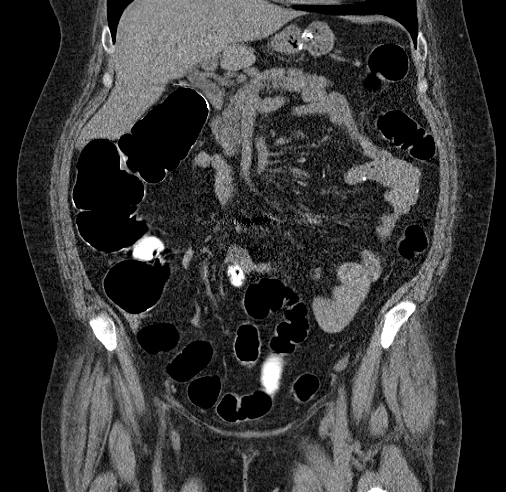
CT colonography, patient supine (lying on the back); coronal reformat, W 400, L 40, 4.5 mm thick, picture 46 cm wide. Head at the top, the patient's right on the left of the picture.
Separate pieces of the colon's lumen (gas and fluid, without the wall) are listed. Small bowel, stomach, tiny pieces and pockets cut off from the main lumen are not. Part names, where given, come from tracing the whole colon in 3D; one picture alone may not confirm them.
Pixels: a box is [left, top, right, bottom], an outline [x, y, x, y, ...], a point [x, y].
10 separate pieces of colon lumen.
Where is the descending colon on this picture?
On the patient's left, outline [394, 111, 398, 111, 413, 122, 415, 125, 413, 130, 415, 132, 420, 129, 423, 130, 422, 134, 416, 136, 416, 138, 409, 142, 405, 148, 405, 142, 403, 140, 396, 144, 395, 140, 397, 137, 395, 135, 385, 135, 380, 125, 381, 120, 388, 113, 391, 114], 2.1 cm wide, gas only; on the patient's left, [411, 137, 433, 158], 1.6 cm wide, filled with gas.
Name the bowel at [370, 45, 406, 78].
Splenic flexure, 2.6 cm wide, filled with gas.
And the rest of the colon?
Hepatic flexure running into the ascending colon, on the patient's right, [73, 140, 142, 249], 4.2 cm wide, gas, with bright residue at its wall.
Cecum, on the patient's right, [105, 260, 165, 312], 4.2 cm wide, gas-filled; some tagged residue lies along the wall.
Transverse colon running into the hepatic flexure, on the patient's right, outline [182, 89, 192, 90, 205, 101, 205, 118, 176, 166, 163, 167, 161, 179, 148, 181, 139, 170, 130, 168, 129, 154, 120, 148, 119, 141, 125, 135, 133, 137, 132, 129, 139, 121], 4.8 cm wide, gas-filled; some tagged residue lies along the wall.
Sigmoid colon, near the midline, [245, 279, 284, 317], 2.3 cm wide, no fluid.
Sigmoid colon, on the patient's left, outline [295, 310, 301, 311, 300, 316, 306, 325, 304, 328, 305, 334, 300, 340, 296, 341, 293, 338, 290, 338, 287, 341, 288, 344, 292, 346, 291, 350, 276, 350, 273, 348, 272, 344, 275, 339, 280, 337, 277, 328, 282, 323, 287, 325, 292, 324, 293, 321, 288, 314, 290, 311], 1.5 cm wide, gas-filled, no fluid.
Sigmoid colon, on the patient's left, [297, 376, 317, 398], 1.6 cm wide, no fluid.
Sigmoid-descending junction, on the patient's left, outline [411, 226, 417, 226, 421, 229, 421, 232, 426, 243, 423, 244, 421, 248, 415, 248, 405, 243, 403, 245, 404, 249, 407, 250, 410, 254, 410, 256, 405, 256, 401, 253, 400, 249, 402, 245, 405, 243, 405, 240, 410, 238, 412, 235, 407, 232, 407, 229], 1.3 cm wide, gas-filled, no fluid.